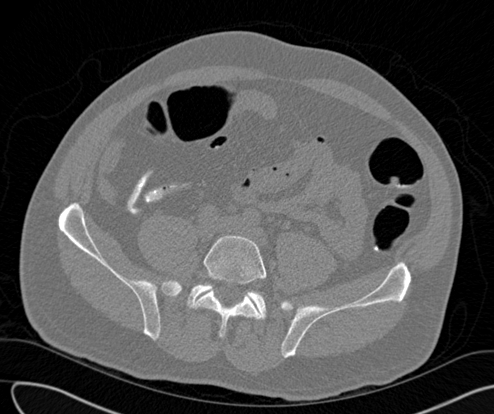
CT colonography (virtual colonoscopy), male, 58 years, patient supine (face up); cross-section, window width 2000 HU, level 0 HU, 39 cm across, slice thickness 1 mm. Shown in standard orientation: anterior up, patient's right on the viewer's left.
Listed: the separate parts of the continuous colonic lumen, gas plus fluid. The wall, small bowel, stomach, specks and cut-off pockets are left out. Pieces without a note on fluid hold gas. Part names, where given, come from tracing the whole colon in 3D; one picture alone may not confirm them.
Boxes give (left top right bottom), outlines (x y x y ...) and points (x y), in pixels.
The slice lies about 3 cm below the iliac crests. Colon lumen: 5 pieces.
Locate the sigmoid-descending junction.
On the patient's left, (373 206 408 248), 2.3 cm wide; on the patient's left, (396 195 413 205), 0.8 cm wide.
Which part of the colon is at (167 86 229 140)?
Cecum, 3.9 cm wide.
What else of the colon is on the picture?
Cecum, on the patient's right, (148 102 165 131), 1.2 cm wide.
Sigmoid colon, on the patient's left, (369 138 422 183), 2.9 cm wide, gas-filled; some tagged residue lies along the wall.